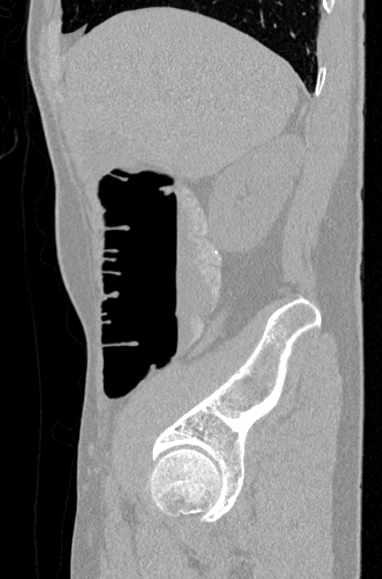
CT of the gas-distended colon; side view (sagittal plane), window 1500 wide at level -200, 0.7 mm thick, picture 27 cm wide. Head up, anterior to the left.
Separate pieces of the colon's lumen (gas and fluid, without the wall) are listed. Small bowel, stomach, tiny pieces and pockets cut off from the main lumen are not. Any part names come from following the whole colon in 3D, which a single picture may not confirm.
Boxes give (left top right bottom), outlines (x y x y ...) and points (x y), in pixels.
Position: supine (lying on the back), as the fluid layers on the posterior side.
The plane lies 8 cm right of the midline. Colon lumen: one piece.
| Part | Place | Width | Content |
| --- | --- | --- | --- |
| stretch from the ascending colon to the cecum | (98 169 221 397) | 7.0 cm | fluid fills about 30%, not tagged, about 70 HU, up to 42 mm deep, fluid at (162 184 221 361) |